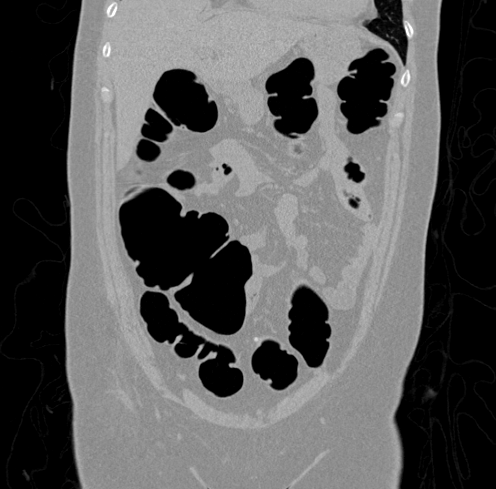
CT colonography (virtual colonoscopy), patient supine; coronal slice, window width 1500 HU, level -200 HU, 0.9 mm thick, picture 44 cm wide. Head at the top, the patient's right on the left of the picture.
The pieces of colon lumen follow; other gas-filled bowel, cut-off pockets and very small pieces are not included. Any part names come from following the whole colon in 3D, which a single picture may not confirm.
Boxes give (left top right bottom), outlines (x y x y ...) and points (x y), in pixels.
The open lumen of the colon shows in 10 places.
Cecum near the ascending colon, on the patient's right, at outline (150 188 160 188 178 202 181 218 193 210 198 219 209 212 225 220 224 236 228 237 210 259 234 240 248 250 251 274 243 284 243 320 234 332 210 329 176 300 176 292 191 283 193 271 167 289 158 284 149 286 139 275 136 269 140 260 129 255 122 236 120 209): 5.6 cm wide, gas only. Ascending colon near the right colic (hepatic) flexure, on the patient's right, at (137 139 159 160): 1.6 cm wide, gas-filled, no fluid. Sigmoid colon, on the patient's right, at outline (147 291 164 295 168 308 175 312 177 321 188 331 205 342 231 351 234 361 229 361 227 365 238 369 242 375 237 391 220 396 204 385 199 375 200 365 215 359 218 354 216 350 210 350 199 358 204 342 197 345 193 354 184 357 175 350 178 343 184 343 180 341 183 337 181 333 172 342 167 339 159 341 151 335 148 323 141 314 141 299): 2.7 cm wide, filled with gas. Ascending colon near the right colic (hepatic) flexure, on the patient's right, at outline (150 108 165 119 171 126 171 130 165 134 165 139 161 141 145 137 142 134 142 127 144 124 149 124 145 117 147 111): 1.8 cm wide, filled with gas. Right colic (hepatic) flexure, on the patient's right, at (153 69 216 131): 3.8 cm wide, gas-filled, no fluid. Transverse colon, on the patient's right, at (167 170 194 188): 1.6 cm wide, no fluid. Sigmoid colon, near the midline, at (252 341 297 389): 2.7 cm wide, gas-filled, no fluid. Transverse colon, on the patient's left, at (266 58 317 137): 2.9 cm wide, filled with gas. Sigmoid colon, on the patient's left, at (289 287 330 366): 3.2 cm wide, no fluid. Descending colon running into the splenic flexure, on the patient's left, at (338 49 394 133): 3.2 cm wide, filled with gas.